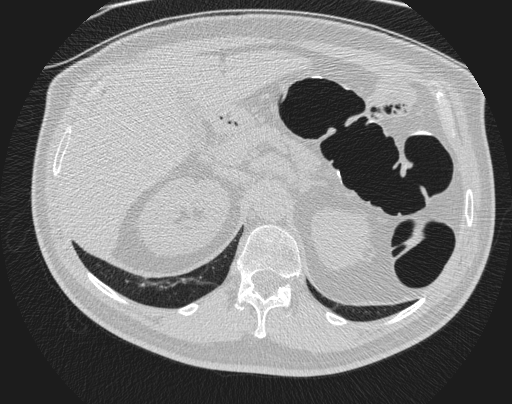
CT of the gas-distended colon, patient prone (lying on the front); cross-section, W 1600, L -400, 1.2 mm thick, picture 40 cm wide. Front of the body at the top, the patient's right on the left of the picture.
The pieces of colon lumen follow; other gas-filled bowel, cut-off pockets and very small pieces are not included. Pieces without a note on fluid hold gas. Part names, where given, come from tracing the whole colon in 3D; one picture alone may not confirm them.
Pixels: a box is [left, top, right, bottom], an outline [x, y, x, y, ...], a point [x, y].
Level: about 15 cm above the top of the iliac crests. The open lumen of the colon shows in 3 places.
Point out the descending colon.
On the patient's left, outline [406, 221, 411, 222, 412, 224, 410, 234, 406, 239, 392, 246, 392, 239, 396, 228, 401, 223], 1.1 cm wide; on the patient's left, outline [430, 222, 443, 224, 451, 230, 454, 238, 453, 248, 434, 279, 423, 286, 408, 286, 399, 278, 395, 263, 426, 238, 424, 231], 3.0 cm wide.
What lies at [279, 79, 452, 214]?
Transverse colon, 4.5 cm wide, a little fluid, contrast-tagged, about 440 HU, up to 4 mm deep, fluid at [412, 131, 432, 135].
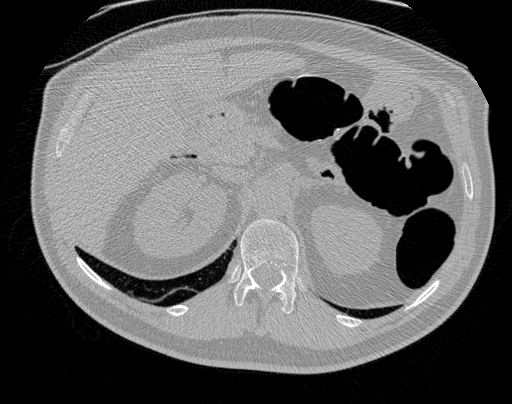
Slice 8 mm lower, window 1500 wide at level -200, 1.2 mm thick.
3 separate pieces of colon lumen.
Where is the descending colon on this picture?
On the patient's left, [397, 209, 454, 288], 4.0 cm wide.
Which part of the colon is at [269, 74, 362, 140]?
Transverse colon, 4.5 cm wide.
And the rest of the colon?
Transverse colon, on the patient's left, outline [365, 126, 377, 131, 372, 146, 381, 137, 394, 142, 400, 152, 396, 160, 404, 158, 407, 170, 412, 166, 410, 156, 421, 159, 426, 153, 413, 148, 416, 142, 435, 144, 452, 169, 447, 187, 428, 195, 423, 205, 400, 215, 361, 197, 346, 181, 332, 148, 356, 127, 354, 141], 4.1 cm wide.
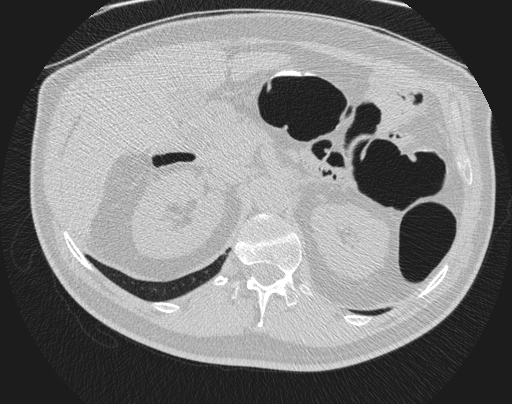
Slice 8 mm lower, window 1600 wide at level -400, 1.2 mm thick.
The open lumen of the colon shows in 3 places.
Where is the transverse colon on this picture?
On the patient's left, [259, 71, 345, 140], 4.6 cm wide, fluid fills about 5%, tagged (550 HU), up to 5 mm deep, fluid at [275, 71, 313, 77]; on the patient's left, [353, 140, 444, 209], 4.1 cm wide.
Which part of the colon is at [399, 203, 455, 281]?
Descending colon, 4.2 cm wide.